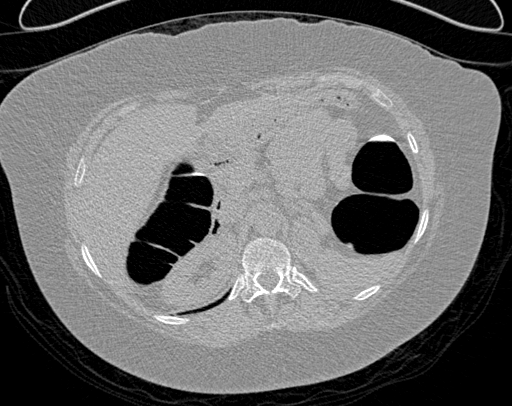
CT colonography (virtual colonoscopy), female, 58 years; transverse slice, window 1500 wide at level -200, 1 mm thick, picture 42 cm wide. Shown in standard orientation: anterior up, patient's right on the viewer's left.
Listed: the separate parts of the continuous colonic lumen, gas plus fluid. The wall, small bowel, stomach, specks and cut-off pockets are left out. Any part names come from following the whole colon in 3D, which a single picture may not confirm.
Pixels: a box is [left, top, right, bottom], an outline [x, y, x, y, ...], a point [x, y].
Patient prone (face down): fluid settles along the anterior wall.
The slice lies about 15 cm above the top of the iliac crests. The open lumen of the colon shows in 4 places.
1. Colon, on the patient's right: outline [196, 176, 209, 182, 211, 202, 185, 204, 209, 212, 207, 233, 199, 241, 189, 238, 193, 246, 182, 255, 144, 240, 177, 259, 166, 263, 171, 267, 162, 278, 149, 283, 134, 280, 127, 268, 127, 257, 131, 243, 141, 241, 137, 232, 167, 200, 172, 177]; 3.6 cm wide; gas-filled; some tagged residue lies along the wall.
2. Colon, on the patient's right: [173, 164, 192, 174]; 0.6 cm wide; gas-filled, no fluid.
3. Colon, on the patient's left: [332, 194, 418, 253]; 4.7 cm wide; no fluid.
4. Colon, on the patient's left: [352, 135, 412, 193]; 4.2 cm wide; about 5% fluid, tagged bright, near 830 HU, up to 7 mm deep, fluid at [369, 135, 394, 142].